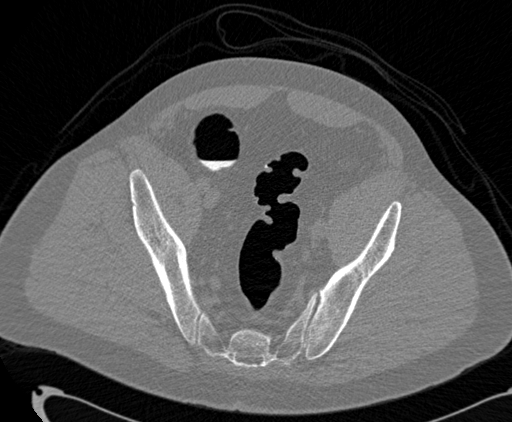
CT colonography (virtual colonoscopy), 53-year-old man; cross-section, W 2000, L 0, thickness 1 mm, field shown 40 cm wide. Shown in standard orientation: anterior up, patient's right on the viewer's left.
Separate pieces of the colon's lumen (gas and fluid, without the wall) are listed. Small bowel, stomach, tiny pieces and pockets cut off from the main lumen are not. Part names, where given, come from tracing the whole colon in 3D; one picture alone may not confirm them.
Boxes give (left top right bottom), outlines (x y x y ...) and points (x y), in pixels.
The fluid lies against the posterior wall of the bowel, so the patient is supine.
The slice lies about 9 cm below the iliac crests. Colon lumen: 2 pieces.
| Part | Side | Place | Width | Content |
| --- | --- | --- | --- | --- |
| cecum | on the patient's right | (194 114 238 171) | 3.1 cm | about 15% fluid, tagged (890 HU), up to 10 mm deep, fluid at (199 159 234 171) |
| sigmoid colon near the rectum | near the midline | outline (291 152 302 155 307 165 303 170 292 168 291 174 299 182 291 192 279 193 275 199 279 204 290 202 298 208 295 238 283 248 271 251 280 268 279 279 264 304 255 308 241 286 241 250 257 221 273 223 272 217 266 214 271 206 258 203 256 181 261 173 273 171 268 164 280 161 282 155) | 3.1 cm | gas only |
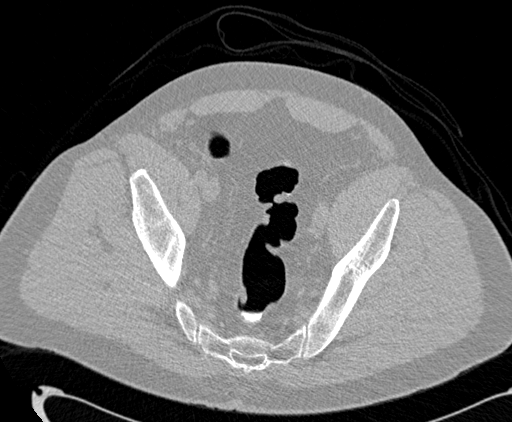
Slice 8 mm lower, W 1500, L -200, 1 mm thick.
2 separate pieces of colon lumen.
| Part | Side | Place | Width | Content |
| --- | --- | --- | --- | --- |
| cecum | on the patient's right | (210 137 228 156) | 1.4 cm | gas-filled, no fluid |
| sigmoid colon near the rectum | near the midline | outline (281 166 294 169 297 181 290 191 275 193 272 201 296 206 295 230 290 239 279 238 276 246 265 242 264 247 282 262 283 291 261 310 259 321 244 321 240 315 248 299 243 281 244 256 257 227 269 224 271 215 267 210 273 206 271 201 259 199 257 177 265 170) | 3.2 cm | about 5% fluid, tagged bright, near 700 HU, up to 11 mm deep, fluid at (240 309 261 322) |
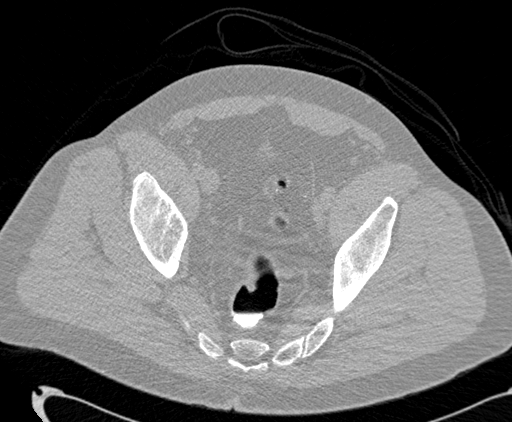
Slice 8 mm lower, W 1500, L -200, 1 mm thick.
One piece of colon lumen.
| Part | Side | Place | Width | Content |
| --- | --- | --- | --- | --- |
| upper rectum or lowest sigmoid colon | near the midline | outline (268 273 273 275 277 283 274 305 264 310 263 316 256 325 249 327 239 325 232 314 237 294 242 287 249 294 252 294 258 288 257 281 264 274) | 2.4 cm | fluid fills about 25%, tagged bright, near 910 HU, up to 14 mm deep, fluid at (232 310 264 327) |